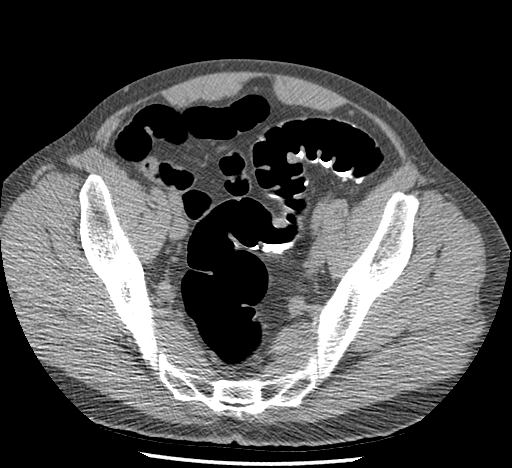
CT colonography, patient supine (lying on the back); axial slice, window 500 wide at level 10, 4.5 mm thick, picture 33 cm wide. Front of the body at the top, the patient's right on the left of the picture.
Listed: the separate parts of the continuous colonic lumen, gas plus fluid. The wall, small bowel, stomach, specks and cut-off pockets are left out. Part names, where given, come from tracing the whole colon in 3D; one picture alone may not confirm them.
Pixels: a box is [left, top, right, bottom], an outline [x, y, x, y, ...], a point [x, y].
Level: about 9 cm below the iliac crests. Colon lumen: 2 pieces.
1. Sigmoid colon near the rectum, near the midline: outline [243, 199, 258, 203, 268, 213, 272, 228, 292, 228, 293, 232, 285, 241, 287, 246, 267, 250, 262, 247, 261, 238, 256, 239, 256, 247, 248, 246, 230, 230, 223, 230, 236, 254, 253, 255, 266, 272, 262, 296, 255, 303, 242, 301, 238, 305, 243, 310, 253, 310, 249, 322, 257, 326, 258, 339, 247, 353, 229, 360, 204, 339, 199, 324, 187, 310, 182, 285, 188, 272, 208, 277, 216, 273, 188, 262, 190, 239, 197, 225, 217, 207]; 3.2 cm wide; under 5% fluid, contrast-tagged, about 1080 HU, up to 6 mm deep, fluid at [261, 241, 289, 250].
2. Sigmoid colon, on the patient's left: outline [312, 120, 345, 124, 366, 135, 373, 142, 370, 153, 378, 152, 378, 162, 360, 174, 355, 174, 357, 168, 351, 164, 348, 167, 352, 168, 352, 176, 342, 177, 335, 172, 335, 154, 324, 160, 323, 149, 317, 147, 315, 157, 310, 158, 305, 144, 300, 142, 297, 152, 288, 149, 284, 159, 290, 166, 300, 165, 300, 172, 288, 179, 300, 179, 301, 190, 286, 197, 276, 193, 283, 190, 278, 182, 261, 185, 256, 172, 269, 173, 272, 166, 267, 162, 254, 163, 255, 146, 265, 143, 266, 135, 276, 128]; 2.2 cm wide; a little fluid, contrast-tagged, about 680 HU, up to 6 mm deep, fluid at [335, 168, 352, 177].